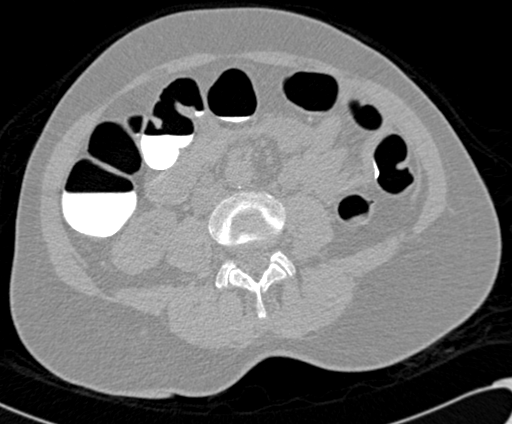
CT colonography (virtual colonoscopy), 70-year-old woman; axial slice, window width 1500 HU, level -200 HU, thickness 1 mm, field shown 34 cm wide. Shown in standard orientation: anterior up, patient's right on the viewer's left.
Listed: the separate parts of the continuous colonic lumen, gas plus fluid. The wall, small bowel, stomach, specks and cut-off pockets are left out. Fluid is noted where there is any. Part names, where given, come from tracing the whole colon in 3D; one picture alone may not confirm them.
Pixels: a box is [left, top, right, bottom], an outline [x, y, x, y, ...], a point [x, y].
Position: supine, as the fluid layers on the posterior side.
The slice lies at the top of the iliac crests. Colon lumen: 9 pieces.
1. Ascending colon, on the patient's right: [63, 160, 135, 237]; 4.3 cm wide; about 65% fluid, tagged bright, near 760 HU, up to 32 mm deep, fluid at [63, 189, 135, 237].
2. Ascending colon, on the patient's right: outline [105, 122, 118, 125, 131, 139, 140, 158, 137, 170, 128, 173, 89, 152, 90, 139, 94, 130, 98, 125]; 2.5 cm wide.
3. Transverse colon near the right colic (hepatic) flexure, on the patient's right: [130, 117, 141, 131]; 0.7 cm wide.
4. Transverse colon, on the patient's right: outline [177, 79, 190, 79, 195, 83, 202, 109, 174, 100, 173, 107, 177, 113, 191, 122, 192, 138, 179, 151, 170, 167, 155, 169, 144, 160, 141, 140, 149, 121, 155, 129, 163, 128, 163, 120, 154, 114, 155, 105, 161, 101, 164, 89]; 2.5 cm wide; 45% of it is fluid, tagged (960 HU), up to 25 mm deep, fluid at [141, 132, 192, 169].
5. Transverse colon, near the midline: [208, 69, 255, 121]; 3.0 cm wide; 10% of it is fluid, contrast-tagged, about 880 HU, up to 5 mm deep, fluid at [219, 115, 250, 121].
6. Transverse colon, on the patient's left: [284, 72, 337, 110]; 2.4 cm wide.
7. Sigmoid colon, on the patient's left: [338, 195, 367, 218]; 1.3 cm wide.
8. Transverse colon, on the patient's left: [351, 103, 380, 129]; 1.4 cm wide.
9. Descending colon near the sigmoid colon, on the patient's left: [375, 135, 412, 192]; 1.7 cm wide; gas, with bright residue at its wall.